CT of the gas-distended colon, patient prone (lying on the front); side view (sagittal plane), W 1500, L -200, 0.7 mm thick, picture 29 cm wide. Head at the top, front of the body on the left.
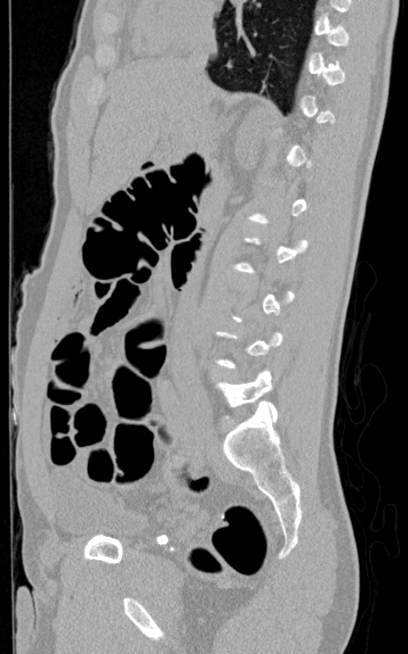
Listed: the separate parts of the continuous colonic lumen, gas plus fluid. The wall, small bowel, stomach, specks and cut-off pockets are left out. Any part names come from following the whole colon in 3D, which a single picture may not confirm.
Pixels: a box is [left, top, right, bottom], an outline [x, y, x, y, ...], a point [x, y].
The plane lies 3 cm right of the midline. Colon lumen: 4 pieces.
1. Colon: outline [195, 154, 209, 180, 191, 196, 196, 212, 187, 207, 194, 228, 175, 239, 174, 226, 169, 233, 162, 222, 166, 246, 161, 249, 136, 232, 158, 258, 154, 265, 142, 256, 137, 260, 136, 271, 150, 271, 142, 282, 131, 279, 132, 272, 95, 277, 83, 259, 88, 229, 102, 231, 95, 222, 102, 218, 124, 230, 102, 211, 106, 202, 119, 191, 135, 201, 127, 189, 134, 189, 138, 177, 151, 189, 148, 173, 163, 171, 175, 184, 171, 167]; 3.4 cm wide; gas-filled, no fluid.
2. Colon: [190, 478, 207, 490]; 0.7 cm wide; gas-filled, no fluid.
3. Rectum: [191, 549, 220, 571]; 1.3 cm wide; no fluid.
4. Rectum: [212, 507, 265, 575]; 3.2 cm wide; gas only.